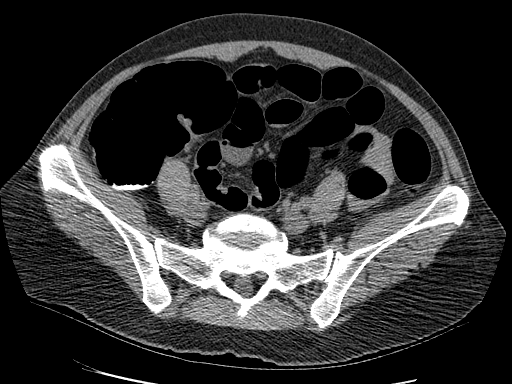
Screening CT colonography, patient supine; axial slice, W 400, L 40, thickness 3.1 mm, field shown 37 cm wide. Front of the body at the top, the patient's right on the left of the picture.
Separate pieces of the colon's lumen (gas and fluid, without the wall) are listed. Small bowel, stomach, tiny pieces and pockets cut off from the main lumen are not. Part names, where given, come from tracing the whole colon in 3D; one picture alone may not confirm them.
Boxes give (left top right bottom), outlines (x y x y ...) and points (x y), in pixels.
Level: about 4 cm below the top of the iliac crests. Colon lumen: 2 pieces.
1. Cecum near the ascending colon, on the patient's right: outline (178 62 205 63 222 71 223 81 230 83 235 93 230 114 218 126 198 132 193 118 177 112 174 119 188 136 180 149 173 154 158 153 159 166 148 183 138 179 135 183 116 183 113 175 101 172 98 148 91 141 93 126 103 114 111 123 115 121 108 107 122 108 121 103 111 98 119 86 129 80 137 85 136 76 146 68); 4.4 cm wide; gas-filled; some tagged residue lies along the wall.
2. Junction of the sigmoid and descending colon, on the patient's left: (393 131 429 182); 2.5 cm wide; gas only.